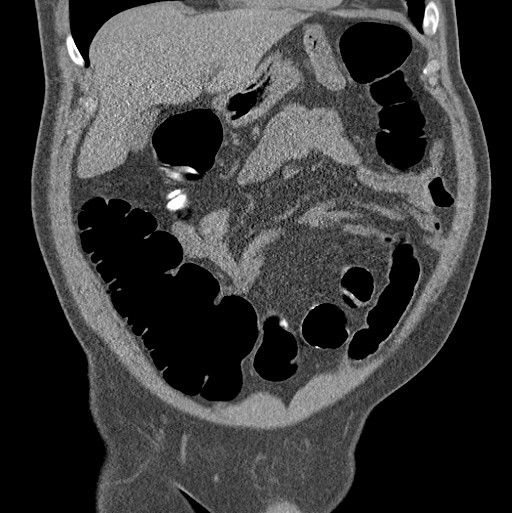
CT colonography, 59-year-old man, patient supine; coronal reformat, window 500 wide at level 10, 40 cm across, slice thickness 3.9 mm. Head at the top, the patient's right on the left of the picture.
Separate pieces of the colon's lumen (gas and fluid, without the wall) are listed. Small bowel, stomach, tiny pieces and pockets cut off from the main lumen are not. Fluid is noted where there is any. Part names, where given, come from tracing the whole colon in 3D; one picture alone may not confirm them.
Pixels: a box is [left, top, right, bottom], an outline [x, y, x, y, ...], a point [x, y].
Colon lumen: 10 pieces.
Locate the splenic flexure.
On the patient's left, [341, 24, 410, 82], 4.2 cm wide.
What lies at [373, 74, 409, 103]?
Transverse colon near the splenic flexure, 1.9 cm wide.
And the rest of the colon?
Ascending colon near the cecum, on the patient's right, outline [96, 200, 106, 206, 113, 200, 126, 203, 125, 219, 137, 209, 153, 217, 155, 226, 143, 241, 155, 232, 175, 239, 181, 257, 163, 275, 174, 279, 183, 265, 198, 266, 217, 284, 214, 307, 225, 297, 251, 306, 254, 340, 238, 361, 239, 385, 231, 396, 202, 393, 210, 373, 202, 376, 196, 393, 173, 386, 164, 374, 169, 366, 160, 369, 152, 355, 156, 348, 145, 343, 150, 327, 137, 334, 130, 315, 116, 307, 112, 296, 124, 289, 110, 286, 118, 275, 107, 281, 98, 268, 104, 258, 95, 261, 97, 251, 83, 244, 83, 233, 94, 226, 82, 227, 80, 214], 5.9 cm wide.
Transverse colon running into the hepatic flexure, on the patient's right, [153, 110, 221, 169], 3.9 cm wide, gas, with bright residue at its wall.
Transverse colon, on the patient's right, [168, 196, 189, 215], 1.3 cm wide, mostly fluid.
Sigmoid colon, near the midline, [254, 320, 295, 379], 2.6 cm wide.
Sigmoid colon, on the patient's left, [303, 305, 346, 346], 2.9 cm wide.
Sigmoid colon, on the patient's left, [343, 269, 371, 300], 1.8 cm wide.
Sigmoid colon, on the patient's left, outline [406, 246, 410, 249, 406, 257, 412, 258, 418, 269, 411, 295, 395, 324, 376, 347, 361, 357, 354, 356, 350, 347, 354, 336, 360, 331, 370, 329, 369, 315, 392, 283, 390, 275, 396, 260, 396, 251], 2.1 cm wide.
Transverse colon, on the patient's left, [378, 101, 424, 166], 2.6 cm wide.